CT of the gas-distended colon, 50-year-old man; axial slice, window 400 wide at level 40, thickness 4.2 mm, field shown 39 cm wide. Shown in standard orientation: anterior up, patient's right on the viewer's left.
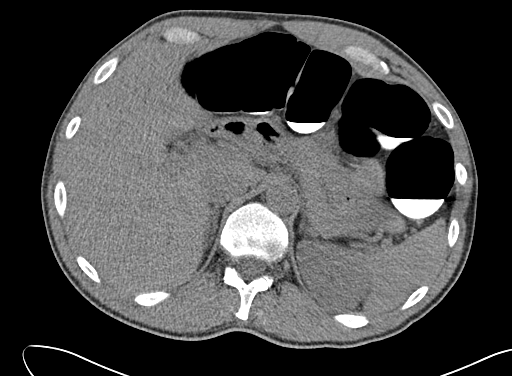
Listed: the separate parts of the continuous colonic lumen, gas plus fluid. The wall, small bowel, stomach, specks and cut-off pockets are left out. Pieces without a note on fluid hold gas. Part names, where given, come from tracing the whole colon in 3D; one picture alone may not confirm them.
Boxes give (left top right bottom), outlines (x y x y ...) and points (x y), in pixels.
Position: supine, as the fluid layers on the back side.
The slice lies about 16 cm above the iliac crests. 6 separate pieces of colon lumen.
1. Transverse colon running into the right colic (hepatic) flexure, on the patient's right: (186 67 192 90); 0.6 cm wide.
2. Transverse colon near the right colic (hepatic) flexure, across the midline: (195 33 309 115); 5.2 cm wide; under 5% fluid, contrast-tagged, about 280 HU, up to 4 mm deep, fluid at (248 111 261 115).
3. Transverse colon, on the patient's left: outline (314 51 344 60 350 73 324 123 314 130 301 132 288 123 287 114 292 110 292 97); 3.3 cm wide; 10% of it is fluid, contrast-tagged, about 920 HU, up to 10 mm deep, fluid at (288 120 324 132).
4. Transverse colon, on the patient's left: (342 80 429 154); 3.8 cm wide; fluid fills about 5%, tagged bright, near 710 HU, up to 11 mm deep, fluid at (381 133 404 146).
5. Descending colon near the splenic flexure, on the patient's left: outline (426 138 440 140 449 146 453 177 440 205 432 213 416 218 396 207 389 191 389 181 396 182 412 172); 3.4 cm wide; about 25% fluid, tagged (780 HU), up to 18 mm deep, fluid at (392 196 443 218).
6. Descending colon near the splenic flexure, on the patient's left: outline (413 141 417 141 417 143 411 153 402 162 395 166 389 167 390 159 393 153 400 146); 1.0 cm wide.